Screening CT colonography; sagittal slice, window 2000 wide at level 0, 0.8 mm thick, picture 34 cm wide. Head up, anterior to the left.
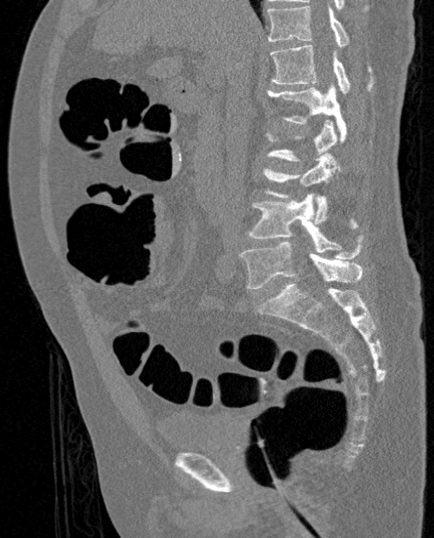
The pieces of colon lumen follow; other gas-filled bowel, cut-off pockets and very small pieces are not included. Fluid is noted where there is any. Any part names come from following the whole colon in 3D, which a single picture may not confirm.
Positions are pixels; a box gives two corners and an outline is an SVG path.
Patient supine (lying on the back): fluid settles along the back wall.
The plane lies 2 cm right of the midline. 14 separate pieces of colon lumen.
| Part | Place | Width | Content |
| --- | --- | --- | --- |
| transverse colon | outline M93 78L114 80L120 85V95L126 85L136 86L145 93L148 104L134 126L128 125V119L124 117L120 128L112 130L109 119L104 118L106 136L98 139L88 134L84 141L98 146L87 150L69 140L60 125V118L70 110L66 99L69 90L77 83Z | 3.4 cm | gas |
| cecum | x1=67 y1=195 x2=167 y2=284 | 5.2 cm | about 5% fluid, untagged (60 HU), up to 12 mm deep, fluid at x1=152 y1=196 x2=167 y2=237 |
| sigmoid colon | x1=113 y1=332 x2=148 y2=374 | 2.1 cm | gas |
| transverse colon | x1=120 y1=137 x2=181 y2=180 | 3.0 cm | fluid fills about 15%, tagged bright, near 280 HU, up to 10 mm deep, fluid at x1=169 y1=139 x2=181 y2=177 |
| sigmoid colon | outline M156 345H161L165 352L174 359L180 372H188L191 376L188 396L183 403L164 398L153 389L152 382L146 385L139 377Z | 2.5 cm | gas |
| transverse colon | x1=142 y1=105 x2=176 y2=135 | 1.9 cm | 15% of it is fluid, tagged (290 HU), up to 7 mm deep, fluid at x1=168 y1=113 x2=176 y2=135 |
| sigmoid colon | x1=194 y1=379 x2=211 y2=405 | 1.2 cm | gas |
| sigmoid colon | x1=219 y1=373 x2=265 y2=407 | 2.5 cm | about 10% fluid, tagged (230 HU), up to 9 mm deep, fluid at x1=255 y1=379 x2=265 y2=398 |
| sigmoid colon | x1=220 y1=342 x2=232 y2=357 | 0.9 cm | gas |
| sigmoid colon | x1=239 y1=335 x2=275 y2=370 | 2.6 cm | gas |
| rectum | outline M252 444H256L257 447L260 449L271 479L269 483L271 486L262 485L255 480L254 474L251 472V468L248 466L247 456L249 454L246 453Z | 1.3 cm | gas |
| rectum | outline M300 387L340 392L344 408L349 412L344 415L342 435L335 444L295 452L286 460L288 472L281 478L265 450L266 438L260 436L255 424L256 441L251 442V423L253 419L260 423L258 418L269 408L283 409L290 392Z | 4.7 cm | gas |
| upper rectum or lowest sigmoid colon | x1=278 y1=351 x2=295 y2=378 | 1.1 cm | gas |
| upper rectum or lowest sigmoid colon | x1=305 y1=349 x2=339 y2=381 | 2.1 cm | gas |